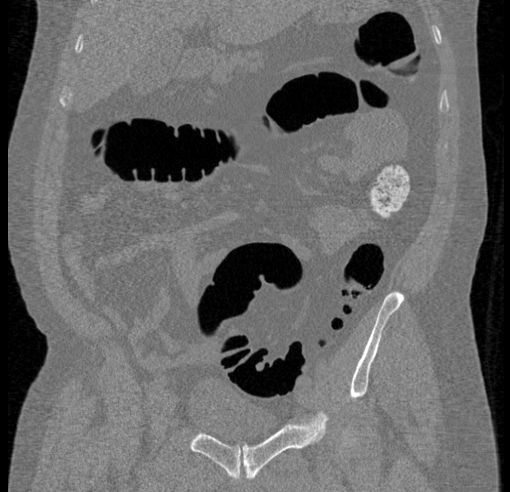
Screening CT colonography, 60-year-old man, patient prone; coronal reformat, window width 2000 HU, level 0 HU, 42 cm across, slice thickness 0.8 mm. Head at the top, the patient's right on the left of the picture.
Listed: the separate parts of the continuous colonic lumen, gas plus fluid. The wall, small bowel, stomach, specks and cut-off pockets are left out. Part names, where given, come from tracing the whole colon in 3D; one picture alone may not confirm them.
Positions are pixels; a box gives two corners and an outline is an SVG path.
12 separate pieces of colon lumen.
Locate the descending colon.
On the patient's left, x1=368 y1=166 x2=409 y2=217, 3.0 cm wide, fluid-filled, almost no gas, contrast-tagged, about 450 HU.
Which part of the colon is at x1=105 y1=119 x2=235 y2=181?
Transverse colon, 4.0 cm wide, gas only.
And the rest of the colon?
Transverse colon, on the patient's right, x1=93 y1=130 x2=103 y2=145, 0.7 cm wide, gas-filled, no fluid.
Sigmoid colon, across the midline, outline M252 243H275L288 248L299 262L300 277L294 284L282 288L260 273L257 276L260 286L252 291L253 297L245 309L223 318L208 333L204 331L199 305L206 289L215 284L216 269L233 250Z, 3.5 cm wide, no fluid.
Sigmoid colon, near the midline, outline M246 349L249 350L235 364L227 367H225L222 364L221 361L224 358Z, 0.8 cm wide, gas only.
Sigmoid colon, near the midline, outline M237 336H244L247 340V343L243 346L233 347L223 351L222 350L226 347L225 346L227 341L230 338Z, 0.9 cm wide, filled with gas.
Sigmoid colon, near the midline, outline M295 342L300 344V353L304 361L300 365V373L296 376L292 388L285 393L277 392L268 396L253 394L230 379L228 374L260 349H265L267 352L254 365L257 372L262 371L266 363L270 368L275 360L279 358L283 361L290 346Z, 2.4 cm wide, no fluid.
Transverse colon, on the patient's left, x1=267 y1=72 x2=357 y2=130, 3.7 cm wide, gas only.
Sigmoid colon, on the patient's left, x1=332 y1=318 x2=342 y2=328, 0.8 cm wide, no fluid.
Junction of the sigmoid and descending colon, on the patient's left, x1=345 y1=244 x2=383 y2=288, 2.7 cm wide, filled with gas.
Left colic (splenic) flexure, on the patient's left, x1=355 y1=12 x2=414 y2=64, 4.0 cm wide, gas-filled, no fluid.
Transverse colon near the left colic (splenic) flexure, on the patient's left, x1=360 y1=81 x2=386 y2=106, 1.4 cm wide, no fluid.